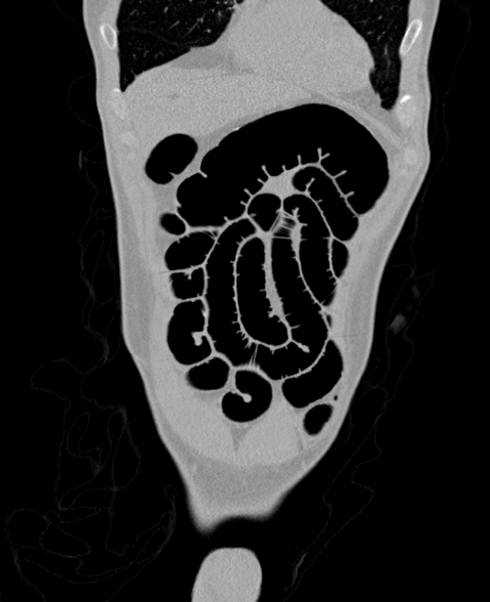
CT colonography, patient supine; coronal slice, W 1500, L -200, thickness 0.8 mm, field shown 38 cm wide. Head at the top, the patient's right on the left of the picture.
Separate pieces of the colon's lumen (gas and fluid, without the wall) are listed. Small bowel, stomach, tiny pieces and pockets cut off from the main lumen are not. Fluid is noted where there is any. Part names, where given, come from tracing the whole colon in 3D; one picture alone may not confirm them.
Boxes give (left top right bottom), outlines (x y x y ...) and points (x y), in pixels.
4 separate pieces of colon lumen.
1. Transverse colon, on the patient's right: (146 134 196 183); 2.7 cm wide.
2. Transverse colon, on the patient's right: (161 214 184 233); 1.3 cm wide.
3. Transverse colon, across the midline: outline (313 103 342 111 382 149 387 180 368 209 353 208 348 198 355 191 345 194 336 180 347 170 331 174 321 163 331 154 322 155 318 146 316 161 302 163 297 154 296 165 282 164 275 175 262 164 267 178 256 178 262 184 253 194 244 187 249 197 239 201 243 211 230 219 224 215 221 224 192 225 179 213 179 186 197 173 208 176 202 161 226 136 265 116); 4.0 cm wide.
4. Sigmoid colon, on the patient's left: (305 404 330 433); 1.4 cm wide.